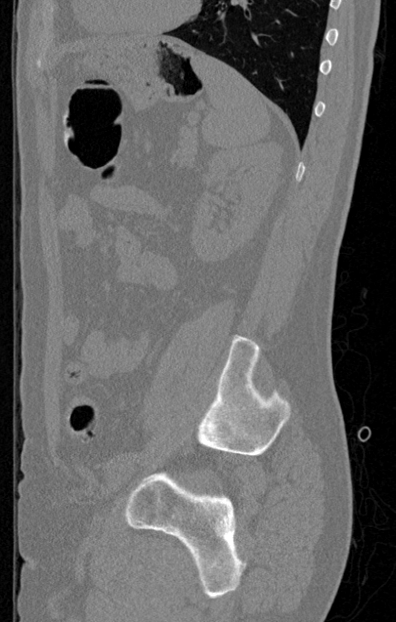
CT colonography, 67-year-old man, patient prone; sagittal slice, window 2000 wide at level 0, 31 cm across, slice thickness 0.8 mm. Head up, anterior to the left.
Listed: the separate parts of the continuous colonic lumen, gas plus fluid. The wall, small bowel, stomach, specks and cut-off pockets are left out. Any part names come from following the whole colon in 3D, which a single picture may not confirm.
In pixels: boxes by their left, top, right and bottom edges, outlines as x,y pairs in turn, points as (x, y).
The plane lies 7 cm left of the midline. Colon lumen: 2 pieces.
Transverse colon at (l=68, t=89, r=120, b=167): 3.5 cm wide, gas, with bright residue at its wall. Sigmoid colon at (l=71, t=406, r=92, b=429): 1.4 cm wide, no fluid.